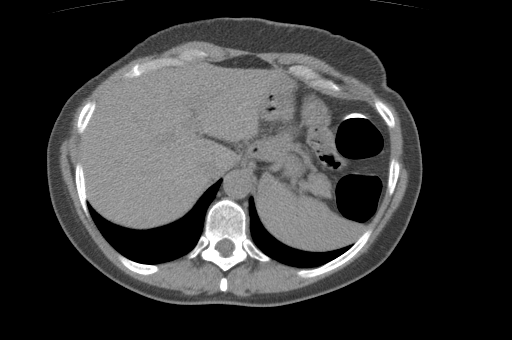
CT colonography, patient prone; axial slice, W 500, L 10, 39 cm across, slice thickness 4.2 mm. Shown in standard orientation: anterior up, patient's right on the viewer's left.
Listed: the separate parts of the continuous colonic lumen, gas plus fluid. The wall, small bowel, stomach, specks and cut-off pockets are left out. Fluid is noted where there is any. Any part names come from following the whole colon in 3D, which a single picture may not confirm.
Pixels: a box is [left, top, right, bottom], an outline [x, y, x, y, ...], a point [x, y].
Level: about 17 cm above the iliac crests. The open lumen of the colon shows in 2 places.
Left colic (splenic) flexure, on the patient's left, at [337, 119, 381, 157]: 3.0 cm wide, gas-filled; some tagged residue lies along the wall. Descending colon near the left colic (splenic) flexure, on the patient's left, at [337, 176, 380, 221]: 3.0 cm wide.
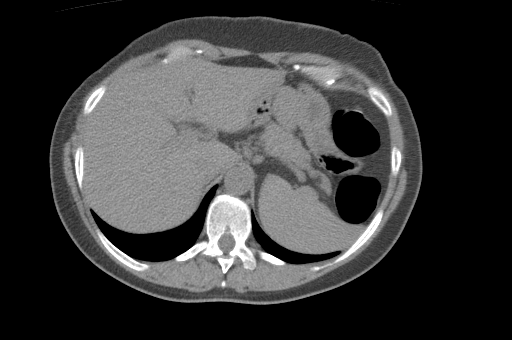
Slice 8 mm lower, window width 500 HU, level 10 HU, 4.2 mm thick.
Colon lumen: 2 pieces.
Transverse colon near the left colic (splenic) flexure, on the patient's left, at outline [351, 112, 358, 114, 360, 116, 359, 119, 368, 123, 377, 135, 371, 150, 359, 155, 348, 153, 346, 151, 349, 148, 348, 143, 344, 139, 337, 143, 334, 134, 336, 125]: 2.2 cm wide. Descending colon near the left colic (splenic) flexure, on the patient's left, at [337, 182, 374, 221]: 2.6 cm wide.
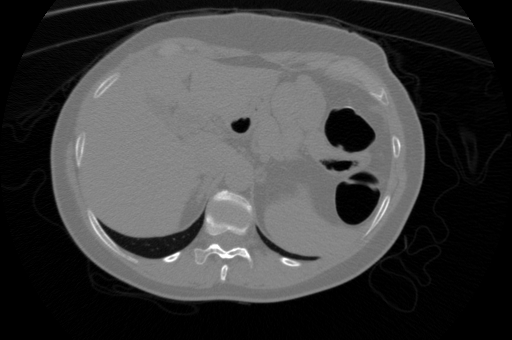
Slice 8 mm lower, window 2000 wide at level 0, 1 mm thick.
The open lumen of the colon shows in 3 places.
Transverse colon near the left colic (splenic) flexure, on the patient's left, at [325, 109, 374, 151]: 2.6 cm wide. Descending colon near the left colic (splenic) flexure, on the patient's left, at [336, 183, 379, 223]: 2.8 cm wide. Descending colon near the left colic (splenic) flexure, on the patient's left, at [351, 173, 373, 181]: 0.6 cm wide.